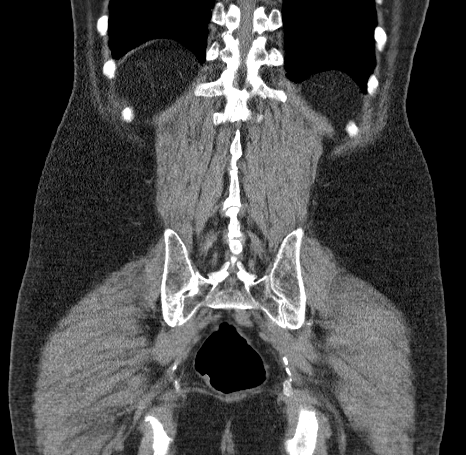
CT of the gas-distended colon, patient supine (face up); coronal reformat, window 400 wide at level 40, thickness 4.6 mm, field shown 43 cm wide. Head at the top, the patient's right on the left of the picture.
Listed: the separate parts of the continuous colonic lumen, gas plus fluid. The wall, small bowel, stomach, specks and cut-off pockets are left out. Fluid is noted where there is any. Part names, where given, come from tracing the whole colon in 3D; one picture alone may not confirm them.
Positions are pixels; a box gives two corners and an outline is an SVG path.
One piece of colon lumen.
Rectum, near the midline, at x1=196 y1=327 x2=263 y2=391: 4.4 cm wide.